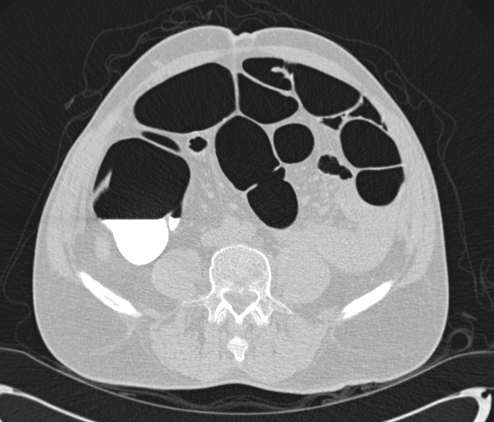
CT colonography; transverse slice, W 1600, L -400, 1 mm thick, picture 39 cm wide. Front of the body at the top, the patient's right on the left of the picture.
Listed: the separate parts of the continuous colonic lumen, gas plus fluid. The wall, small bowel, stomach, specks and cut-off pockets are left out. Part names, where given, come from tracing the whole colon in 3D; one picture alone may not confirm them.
Positions are pixels; a box gives two corners and an outline is an SVG path.
Position: supine (face up), as the fluid layers on the back side.
Height: at the top of the iliac crests. The open lumen of the colon shows in 4 places.
Loop of colon, on the patient's right, at x1=94 y1=138 x2=189 y2=265: 5.9 cm wide, about 30% fluid, tagged (1000 HU), up to 41 mm deep, fluid at x1=100 y1=213 x2=178 y2=265. Loop of colon, on the patient's right, at x1=134 y1=63 x2=234 y2=132: 4.7 cm wide, no fluid. Loop of colon, on the patient's right, at outline M145 132L153 133L168 138L177 146V149H174L146 137L143 134Z: 0.6 cm wide, gas-filled, no fluid. Loop of colon, near the midline, at outline M236 116L262 129L278 162L272 171L283 168L282 180L294 192L296 214L286 226L268 225L250 205L247 194L257 182L239 189L220 165L216 135Z: 4.2 cm wide, gas only.